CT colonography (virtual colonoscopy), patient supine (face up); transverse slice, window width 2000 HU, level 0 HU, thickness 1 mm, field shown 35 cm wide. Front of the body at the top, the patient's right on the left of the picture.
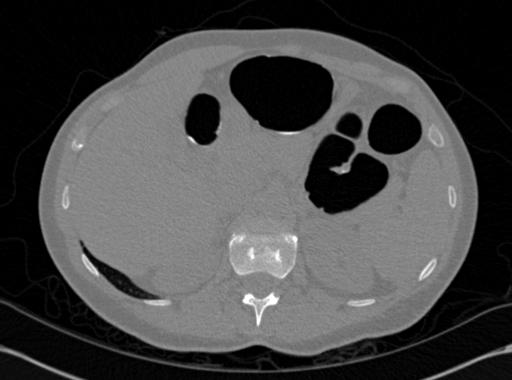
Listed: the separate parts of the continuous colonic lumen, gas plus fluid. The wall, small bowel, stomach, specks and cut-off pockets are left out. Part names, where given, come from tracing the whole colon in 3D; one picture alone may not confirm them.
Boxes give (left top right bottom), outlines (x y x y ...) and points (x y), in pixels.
Level: about 11 cm above the top of the iliac crests. 5 separate pieces of colon lumen.
1. Right colic (hepatic) flexure, on the patient's right: (186 94 218 143); 2.2 cm wide; gas-filled; some tagged residue lies along the wall.
2. Transverse colon, near the midline: (230 56 332 134); 5.1 cm wide; gas-filled, no fluid.
3. Descending colon near the left colic (splenic) flexure, on the patient's left: outline (330 135 346 139 353 145 347 160 330 166 330 171 337 175 348 173 358 154 370 156 383 164 387 171 386 181 378 191 355 206 336 212 317 206 305 187 313 157); 2.5 cm wide; filled with gas.
4. Left colic (splenic) flexure, on the patient's left: (337 114 361 136); 1.4 cm wide; filled with gas.
5. Left colic (splenic) flexure, on the patient's left: (368 105 420 153); 3.2 cm wide; no fluid.